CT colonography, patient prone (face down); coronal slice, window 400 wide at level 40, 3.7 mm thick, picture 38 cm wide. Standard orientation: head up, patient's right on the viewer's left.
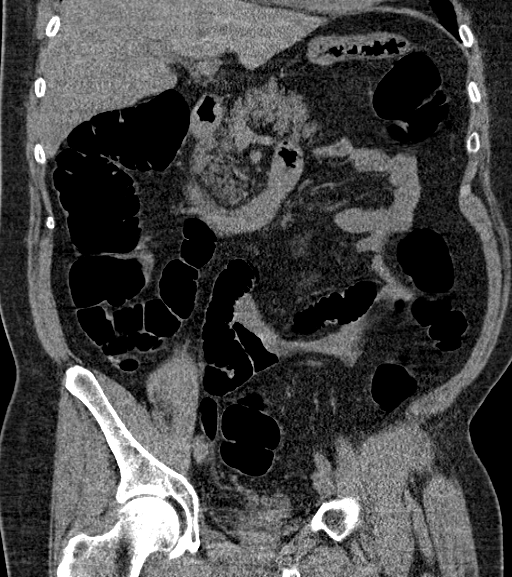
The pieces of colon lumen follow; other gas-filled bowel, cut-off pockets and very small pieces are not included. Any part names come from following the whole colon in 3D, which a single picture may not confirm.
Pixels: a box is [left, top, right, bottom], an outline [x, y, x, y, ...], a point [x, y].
Colon lumen: 7 pieces.
1. Stretch from the hepatic flexure to the upper cecum or lowest ascending colon, on the patient's right: outline [168, 91, 182, 99, 188, 118, 163, 168, 146, 158, 147, 168, 140, 169, 135, 161, 123, 163, 118, 152, 113, 158, 108, 149, 97, 152, 115, 167, 111, 176, 122, 172, 130, 179, 124, 186, 133, 191, 122, 197, 134, 197, 137, 209, 120, 222, 136, 220, 133, 245, 123, 251, 80, 248, 55, 173, 77, 174, 58, 160, 65, 150, 91, 156, 72, 146, 69, 136, 88, 123, 96, 137, 92, 119, 107, 112, 116, 111, 116, 122, 123, 125, 123, 111]; 4.1 cm wide; filled with gas.
2. Cecum, on the patient's right: [71, 258, 142, 305]; 3.2 cm wide; no fluid.
3. Sigmoid colon near the rectum, near the midline: [223, 405, 278, 473]; 2.6 cm wide; gas only.
4. Sigmoid-descending junction, on the patient's left: [373, 365, 413, 404]; 2.5 cm wide; gas-filled, no fluid.
5. Left colic (splenic) flexure, on the patient's left: outline [410, 54, 421, 54, 427, 58, 438, 78, 431, 90, 405, 112, 411, 116, 417, 112, 430, 113, 435, 124, 431, 131, 422, 136, 412, 133, 411, 123, 417, 122, 413, 118, 383, 116, 400, 104, 383, 108, 377, 105, 375, 107, 374, 104, 381, 82]; 3.1 cm wide; no fluid.
6. Descending colon, on the patient's left: [401, 232, 451, 290]; 3.2 cm wide; filled with gas.
7. Sigmoid colon, on the patient's left: [415, 304, 464, 338]; 1.8 cm wide; filled with gas.